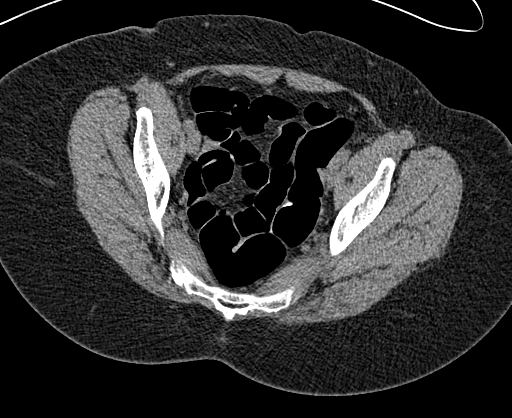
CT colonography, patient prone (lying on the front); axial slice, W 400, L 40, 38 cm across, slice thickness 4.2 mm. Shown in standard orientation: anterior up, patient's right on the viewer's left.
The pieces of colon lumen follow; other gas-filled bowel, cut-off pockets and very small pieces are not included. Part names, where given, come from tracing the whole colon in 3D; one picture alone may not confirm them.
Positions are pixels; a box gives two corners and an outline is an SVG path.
The slice lies about 9 cm below the top of the iliac crests. The open lumen of the colon shows in 2 places.
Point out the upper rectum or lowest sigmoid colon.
Near the midline, outline M216 218L226 219L237 235L236 242L230 247L231 255H235L248 240L269 235L283 248L281 260L249 282L231 284L222 281L208 259L200 235Z, 2.7 cm wide, no fluid.
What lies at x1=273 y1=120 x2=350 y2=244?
Sigmoid colon, 2.5 cm wide, gas-filled, no fluid.
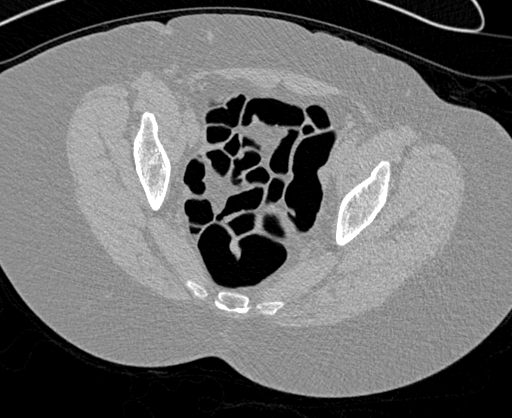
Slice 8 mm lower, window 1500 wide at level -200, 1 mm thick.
Colon lumen: 3 pieces.
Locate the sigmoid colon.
On the patient's left, outline M328 132L333 133L334 139L325 162L316 169L322 193L319 207L311 226L307 230H300L288 213L295 218L296 212L285 200L287 188L295 175L294 156L304 139Z, 2.6 cm wide, gas only.
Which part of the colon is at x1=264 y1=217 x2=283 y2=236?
Rectum, 0.9 cm wide, gas only.
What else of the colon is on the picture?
Upper rectum or lowest sigmoid colon, near the midline, outline M214 224L223 228L230 237L228 248L236 261L242 253L239 241L250 235L280 244L285 250V259L254 284L234 287L219 284L208 270L198 247L202 233Z, 2.9 cm wide, gas-filled, no fluid.
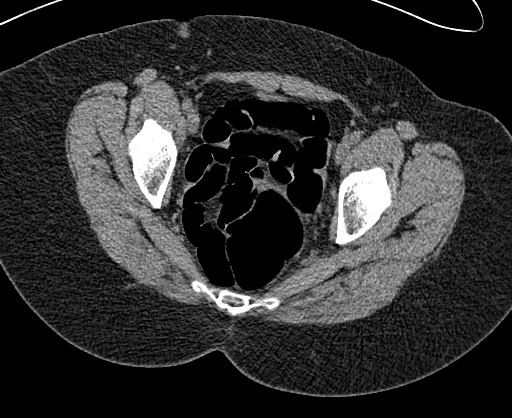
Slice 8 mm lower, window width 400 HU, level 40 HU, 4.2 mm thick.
The open lumen of the colon shows in 4 places.
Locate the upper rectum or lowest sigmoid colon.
Outline M215 233L220 234L222 237V255L231 277L230 283L219 284L214 282L206 272L199 258V248Z, 1.8 cm wide, gas-filled, no fluid; near the midline, outline M231 239L243 241L257 250L279 259L281 262L280 268L258 286L251 288L242 286L230 255L229 240Z, 2.7 cm wide, gas only; rectum near the sigmoid colon, near the midline, outline M266 194L279 198L294 214L299 226V244L289 254H283L260 240L240 233L245 218Z, 3.2 cm wide, no fluid.
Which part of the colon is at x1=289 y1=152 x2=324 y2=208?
Sigmoid colon, 2.1 cm wide, gas-filled, no fluid.